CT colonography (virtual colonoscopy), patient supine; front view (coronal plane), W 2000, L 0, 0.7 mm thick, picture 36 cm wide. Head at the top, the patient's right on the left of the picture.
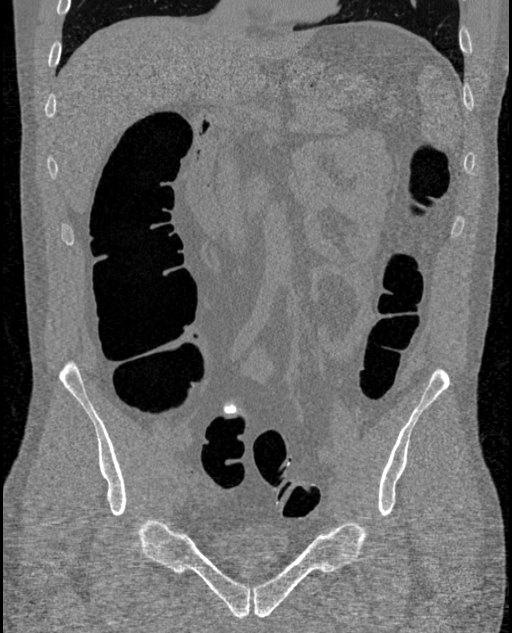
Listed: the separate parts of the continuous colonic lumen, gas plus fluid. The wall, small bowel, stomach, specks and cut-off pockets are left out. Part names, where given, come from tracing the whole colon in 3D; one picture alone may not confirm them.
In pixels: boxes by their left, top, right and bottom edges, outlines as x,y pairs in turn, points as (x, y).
The open lumen of the colon shows in 8 places.
Stretch from the right colic (hepatic) flexure to the upper cecum or lowest ascending colon, on the patient's right, at (l=90, t=113, r=196, b=360): 5.7 cm wide, gas-filled, no fluid. Cecum, on the patient's right, at (l=113, t=344, r=202, b=411): 4.0 cm wide, gas-filled, no fluid. Sigmoid colon, on the patient's right, at (l=202, t=417, r=244, b=487): 2.0 cm wide, filled with gas. Sigmoid colon, near the midline, at (l=254, t=430, r=285, b=485): 2.2 cm wide, gas only. Sigmoid colon, on the patient's left, at (l=283, t=486, r=319, b=516): 1.7 cm wide, filled with gas. Sigmoid-descending junction, on the patient's left, at outline (402,315,416,315,417,326,403,349,379,346,384,350,396,352,399,356,392,384,374,399,363,392,361,386,360,373,365,369,368,338,380,320): 2.2 cm wide, gas-filled, no fluid. Descending colon, on the patient's left, at (l=378, t=255, r=422, b=313): 2.3 cm wide, no fluid. Descending colon, on the patient's left, at (l=410, t=147, r=449, b=205): 2.6 cm wide, gas-filled, no fluid.